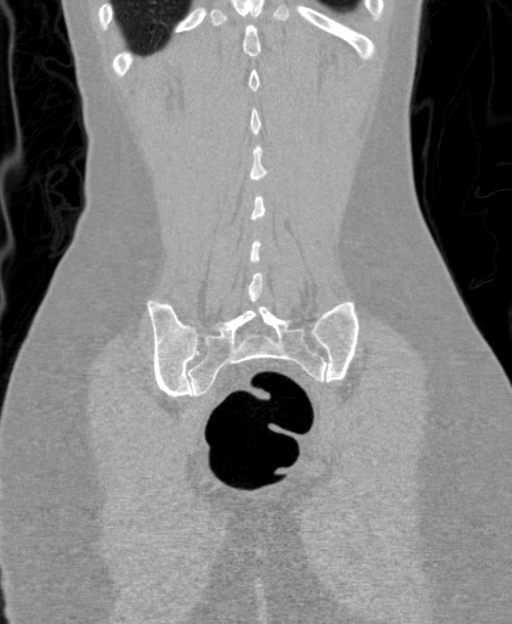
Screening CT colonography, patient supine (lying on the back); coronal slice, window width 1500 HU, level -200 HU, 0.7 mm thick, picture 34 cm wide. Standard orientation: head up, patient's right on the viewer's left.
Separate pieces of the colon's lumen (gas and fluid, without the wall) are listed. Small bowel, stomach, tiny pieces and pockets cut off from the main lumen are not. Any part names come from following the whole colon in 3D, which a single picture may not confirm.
Positions are pixels; a box gives two corners and an outline is an SVG path.
One piece of colon lumen.
1. Upper rectum or lowest sigmoid colon, near the midline: x1=206 y1=372 x2=311 y2=488; 4.5 cm wide; no fluid.